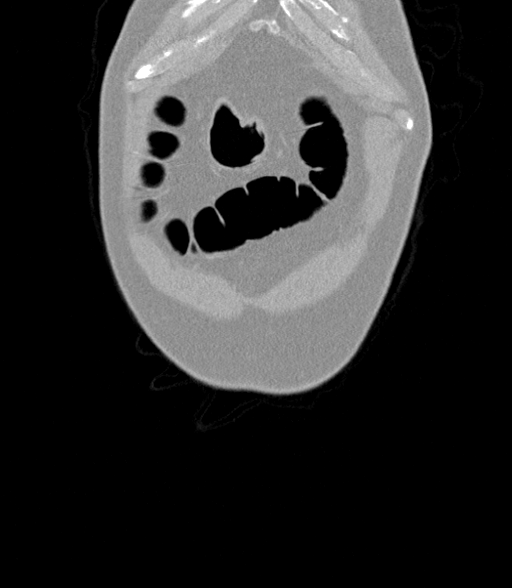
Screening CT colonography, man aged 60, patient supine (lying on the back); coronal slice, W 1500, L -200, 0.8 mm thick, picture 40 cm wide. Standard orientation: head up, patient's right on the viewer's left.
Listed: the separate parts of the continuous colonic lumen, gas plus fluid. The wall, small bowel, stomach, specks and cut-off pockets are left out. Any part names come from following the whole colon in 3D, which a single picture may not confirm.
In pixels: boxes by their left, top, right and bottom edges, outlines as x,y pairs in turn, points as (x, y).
7 separate pieces of colon lumen.
Transverse colon, on the patient's right, at (l=143, t=163, r=162, b=184): 1.4 cm wide, gas only. Transverse colon, on the patient's right, at (l=144, t=202, r=154, b=217): 0.7 cm wide, filled with gas. Transverse colon near the hepatic flexure, on the patient's right, at (l=149, t=132, r=177, b=158): 1.8 cm wide, gas only. Transverse colon running into the hepatic flexure, on the patient's right, at (l=156, t=97, r=184, b=125): 1.9 cm wide, gas-filled, no fluid. Transverse colon, on the patient's right, at (l=166, t=220, r=188, b=253): 1.6 cm wide, no fluid. Transverse colon, across the midline, at outline (266,176,278,181,281,177,291,179,297,198,299,185,310,187,322,204,308,217,274,228,260,238,247,238,232,248,204,250,194,232,199,212,212,208,224,226,216,201,239,187,248,196,247,184): 3.8 cm wide, filled with gas. Transverse colon, on the patient's left, at outline (312,99,323,102,322,105,328,108,338,122,345,142,347,155,344,172,338,189,331,198,321,192,310,179,310,171,319,172,324,168,306,163,300,153,300,143,306,132,324,122,306,123,304,120,302,106): 3.3 cm wide, filled with gas.